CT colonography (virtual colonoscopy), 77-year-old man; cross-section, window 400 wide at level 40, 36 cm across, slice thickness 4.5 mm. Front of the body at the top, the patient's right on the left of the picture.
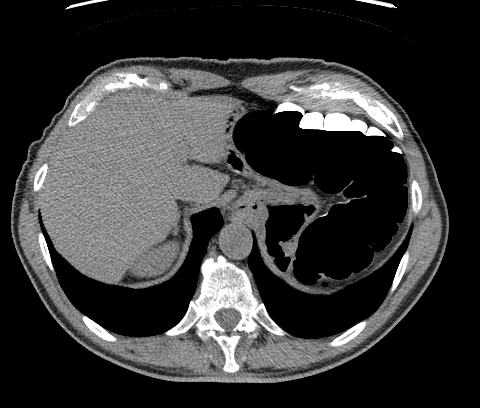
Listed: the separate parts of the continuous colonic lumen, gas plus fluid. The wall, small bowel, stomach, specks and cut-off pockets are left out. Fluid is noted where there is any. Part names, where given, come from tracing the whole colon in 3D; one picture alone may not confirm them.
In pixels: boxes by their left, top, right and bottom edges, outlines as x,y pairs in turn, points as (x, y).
The fluid lies against the front wall of the bowel, so the patient is prone (face down).
Height: about 14 cm above the iliac crests. The open lumen of the colon shows in one place.
1. Splenic flexure running into the transverse colon, on the patient's left: outline (284,103,306,113,343,114,379,130,405,165,400,185,406,206,393,222,395,231,379,249,368,242,369,262,345,276,320,270,304,280,295,262,312,223,338,205,368,198,366,192,345,194,356,179,330,192,317,184,312,167,305,182,286,183,253,167,249,148,237,143,242,119,255,113,274,117); 4.9 cm wide; 10% of it is fluid, tagged (1100 HU), fluid at outline (284,103,295,105,306,113,319,113,322,115,343,114,350,120,361,121,368,127,379,130,384,134,384,137,377,135,364,136,357,131,317,131,300,128,303,118,300,112,281,111,275,114,274,112,278,107).